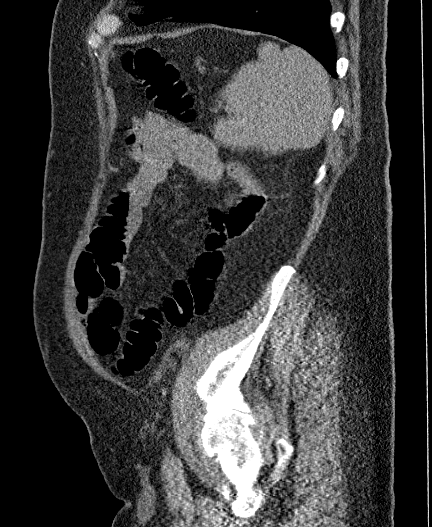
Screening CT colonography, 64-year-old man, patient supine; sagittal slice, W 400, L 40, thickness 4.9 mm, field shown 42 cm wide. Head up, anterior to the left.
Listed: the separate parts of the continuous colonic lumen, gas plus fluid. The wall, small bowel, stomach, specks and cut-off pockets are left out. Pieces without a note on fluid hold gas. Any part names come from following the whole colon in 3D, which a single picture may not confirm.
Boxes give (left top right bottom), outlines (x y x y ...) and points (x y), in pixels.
The plane lies 13 cm left of the midline. 5 separate pieces of colon lumen.
1. Colon: (118 361 131 374); 0.8 cm wide.
2. Colon: outline (145 319 158 325 151 323 149 326 158 331 160 336 158 339 153 338 151 340 155 348 153 352 147 356 146 362 137 369 127 363 125 348 127 344 132 347 134 345 134 343 129 340 128 334 130 332 136 334 140 333 138 329 132 327 132 322 140 322); 2.0 cm wide.
3. Colon: outline (144 49 152 50 164 61 162 68 168 65 176 70 177 78 169 86 172 89 177 84 183 85 183 91 177 100 190 98 190 104 185 109 173 112 166 106 158 105 159 95 157 93 151 97 148 96 147 89 153 85 149 82 145 83 147 79 144 76 140 77 136 69 135 56 137 52); 2.5 cm wide.
4. Colon: (148 309 161 321); 0.8 cm wide.
5. Colon: (182 112 192 119); 0.7 cm wide.